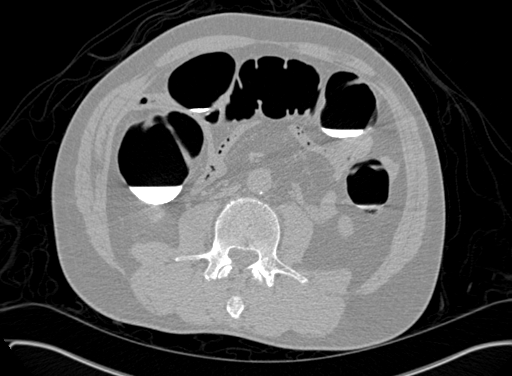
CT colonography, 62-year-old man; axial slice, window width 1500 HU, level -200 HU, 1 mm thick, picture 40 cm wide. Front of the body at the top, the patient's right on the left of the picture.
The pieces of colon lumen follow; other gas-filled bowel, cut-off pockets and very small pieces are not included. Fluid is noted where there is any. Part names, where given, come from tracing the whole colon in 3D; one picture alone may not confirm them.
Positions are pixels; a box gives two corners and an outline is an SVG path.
Patient supine (face up): fluid settles along the back wall.
Height: about 5 cm above the iliac crests. 7 separate pieces of colon lumen.
1. Ascending colon, on the patient's right: x1=118 y1=117 x2=187 y2=204; 4.8 cm wide; fluid fills about 20%, contrast-tagged, about 1420 HU, up to 16 mm deep, fluid at x1=129 y1=184 x2=181 y2=204.
2. Ascending colon, on the patient's right: outline M171 112L184 114L194 120L199 126L202 133V142L196 155H191L176 133L175 129L168 121V115Z; 1.8 cm wide.
3. Transverse colon, on the patient's right: x1=169 y1=52 x2=234 y2=112; 3.7 cm wide; under 5% fluid, tagged (1620 HU), up to 5 mm deep, fluid at x1=189 y1=107 x2=209 y2=112.
4. Transverse colon, near the midline: x1=206 y1=111 x2=218 y2=122; 0.7 cm wide.
5. Transverse colon, on the patient's left: x1=226 y1=57 x2=318 y2=119; 3.3 cm wide.
6. Transverse colon, on the patient's left: x1=321 y1=72 x2=375 y2=137; 3.5 cm wide; about 10% fluid, contrast-tagged, about 1490 HU, up to 9 mm deep, fluid at x1=323 y1=127 x2=368 y2=137.
7. Descending colon, on the patient's left: x1=347 y1=160 x2=388 y2=203; 2.8 cm wide; gas, with bright residue at its wall.